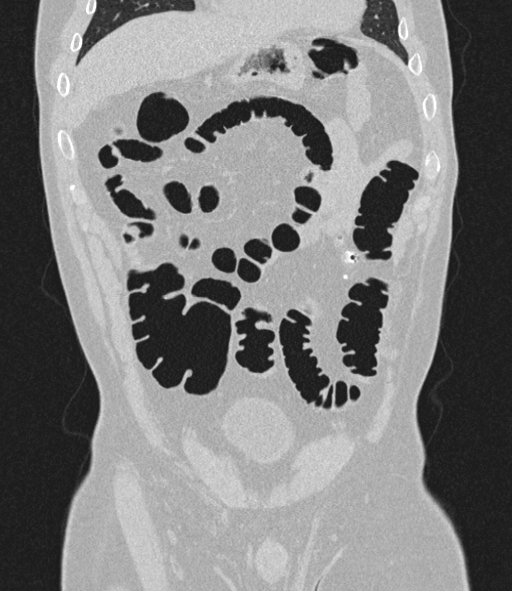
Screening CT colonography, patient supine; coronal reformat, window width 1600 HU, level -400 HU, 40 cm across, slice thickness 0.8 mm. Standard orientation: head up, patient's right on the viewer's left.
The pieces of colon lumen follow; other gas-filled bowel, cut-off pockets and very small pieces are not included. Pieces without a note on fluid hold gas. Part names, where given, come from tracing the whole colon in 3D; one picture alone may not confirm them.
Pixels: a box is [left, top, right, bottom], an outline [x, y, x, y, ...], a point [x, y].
10 separate pieces of colon lumen.
1. Cecum near the ascending colon, on the patient's right: outline [162, 264, 171, 264, 183, 279, 180, 288, 161, 295, 164, 300, 183, 295, 182, 315, 200, 302, 215, 305, 229, 315, 225, 365, 215, 386, 207, 392, 186, 390, 187, 378, 193, 374, 190, 368, 177, 384, 163, 386, 153, 375, 163, 356, 158, 356, 150, 368, 138, 357, 137, 343, 150, 335, 134, 338, 132, 326, 144, 321, 146, 315, 133, 320, 129, 299, 133, 293, 144, 294, 150, 284, 145, 282, 129, 290, 129, 275, 132, 270, 143, 273]; 4.5 cm wide.
2. Hepatic flexure, on the patient's right: [137, 92, 188, 141]; 3.2 cm wide.
3. Sigmoid colon, near the midline: outline [248, 308, 256, 312, 269, 314, 267, 318, 270, 320, 259, 319, 253, 325, 257, 330, 268, 330, 274, 335, 273, 339, 267, 343, 272, 352, 266, 359, 269, 362, 272, 361, 272, 365, 262, 372, 252, 371, 248, 367, 242, 366, 236, 359, 237, 351, 245, 348, 243, 344, 239, 343, 247, 336, 245, 332, 238, 333, 236, 323, 247, 318, 245, 310]; 2.0 cm wide.
4. Sigmoid colon, on the patient's left: outline [291, 309, 309, 320, 309, 324, 304, 326, 308, 333, 302, 334, 308, 341, 304, 341, 301, 348, 311, 349, 308, 355, 316, 358, 315, 367, 320, 369, 317, 375, 328, 378, 327, 384, 318, 391, 318, 395, 321, 395, 319, 405, 316, 404, 315, 399, 307, 402, 296, 387, 289, 374, 290, 369, 286, 366, 284, 346, 279, 332, 283, 319, 292, 324, 297, 322, 287, 313]; 2.1 cm wide.
5. Splenic flexure, on the patient's left: outline [318, 39, 328, 39, 337, 44, 349, 47, 355, 53, 357, 64, 354, 67, 351, 67, 350, 62, 344, 57, 342, 59, 342, 70, 346, 73, 341, 70, 328, 73, 318, 68, 309, 55, 311, 50, 320, 51, 325, 48, 323, 44, 313, 43, 314, 40]; 2.0 cm wide.
6. Sigmoid colon, on the patient's left: [324, 386, 332, 407]; 0.5 cm wide.
7. Sigmoid colon, on the patient's left: [336, 381, 346, 406]; 0.9 cm wide.
8. Junction of the sigmoid and descending colon, on the patient's left: outline [370, 279, 385, 285, 385, 289, 380, 292, 387, 299, 386, 304, 378, 308, 381, 326, 377, 328, 378, 339, 373, 345, 376, 364, 371, 368, 375, 373, 364, 375, 353, 372, 357, 368, 343, 362, 345, 355, 356, 351, 352, 348, 345, 351, 342, 349, 347, 343, 338, 340, 337, 331, 342, 320, 349, 321, 342, 314, 343, 308, 351, 302, 358, 306, 363, 303, 349, 296, 350, 289, 356, 284, 369, 286, 367, 281]; 2.6 cm wide.
9. Sigmoid colon, on the patient's left: [350, 386, 359, 398]; 0.7 cm wide.
10. Descending colon, on the patient's left: outline [391, 161, 412, 168, 417, 172, 417, 177, 411, 180, 413, 186, 407, 189, 407, 197, 398, 218, 390, 223, 392, 226, 386, 227, 391, 241, 381, 250, 389, 251, 389, 257, 372, 258, 367, 256, 370, 253, 368, 249, 361, 250, 354, 241, 354, 230, 365, 227, 355, 220, 362, 215, 359, 209, 367, 185, 376, 176, 386, 182, 387, 179, 380, 173, 391, 170, 387, 164]; 3.2 cm wide.